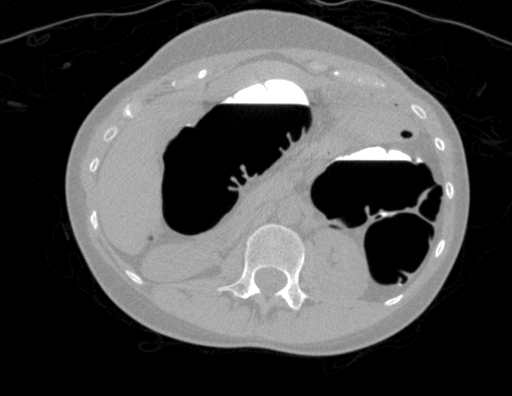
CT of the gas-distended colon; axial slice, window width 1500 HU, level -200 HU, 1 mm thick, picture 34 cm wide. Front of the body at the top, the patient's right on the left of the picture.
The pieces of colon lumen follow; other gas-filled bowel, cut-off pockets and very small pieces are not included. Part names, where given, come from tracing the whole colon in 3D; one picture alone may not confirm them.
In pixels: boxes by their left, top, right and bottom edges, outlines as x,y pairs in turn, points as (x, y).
Position: prone, as the fluid layers on the front side.
Level: about 11 cm above the iliac crests. The open lumen of the colon shows in 4 places.
1. Colonic loop, on the patient's right: outline (271,79,291,81,303,91,310,119,307,128,303,125,295,140,287,131,288,145,278,147,280,155,261,173,249,175,246,166,239,165,245,180,241,183,234,175,229,177,236,186,229,184,226,188,237,192,237,197,212,226,191,234,172,228,163,212,167,147,184,128,194,128,219,102,245,87); 4.8 cm wide; about 15% fluid, contrast-tagged, about 930 HU, up to 19 mm deep, fluid at (l=219, t=79, r=307, b=107).
2. Colonic loop, on the patient's left: outline (371,147,397,150,420,159,434,184,421,191,412,206,390,210,380,207,371,214,366,204,366,218,358,225,349,226,341,217,328,218,313,201,314,182,337,157); 3.9 cm wide; fluid fills about 15%, tagged (890 HU), up to 11 mm deep, fluid at (l=334, t=147, r=417, b=163).
3. Colonic loop, on the patient's left: (l=365, t=213, r=432, b=283); 3.6 cm wide; gas only.
4. Colonic loop, on the patient's left: outline (436,186,440,186,441,194,439,196,440,200,438,209,434,218,431,220,420,212,420,206,428,198,429,193); 1.2 cm wide; no fluid.
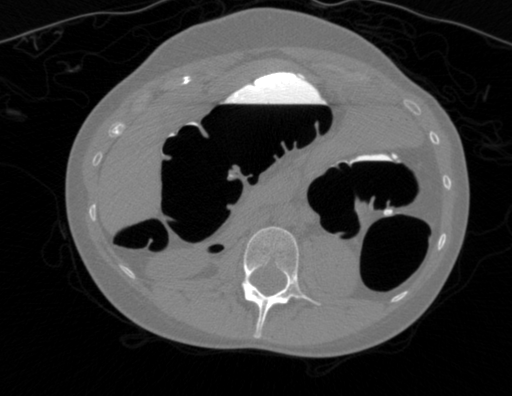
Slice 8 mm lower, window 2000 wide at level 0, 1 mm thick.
The open lumen of the colon shows in 3 places.
1. Colonic loop, across the midline: outline (276,72,300,74,317,90,330,111,328,128,321,133,316,119,315,134,308,143,298,147,294,140,289,149,281,140,283,153,272,155,274,160,254,183,248,180,252,173,244,174,233,163,225,179,238,180,241,190,234,202,225,205,227,216,209,235,196,241,184,239,169,224,176,219,162,209,162,165,172,159,163,150,167,139,177,136,185,126,197,128,207,139,210,136,202,120,219,102,255,79); 4.8 cm wide; fluid fills about 15%, contrast-tagged, about 920 HU, up to 24 mm deep, fluid at (l=219, t=72, r=326, b=107).
2. Colonic loop, on the patient's left: outline (393,154,413,176,416,183,413,198,397,206,388,198,383,208,377,208,374,194,368,200,355,194,352,209,357,231,343,237,346,233,343,230,326,229,308,199,311,184,329,169,339,170,342,163,351,168,347,160); 2.9 cm wide; fluid fills about 5%, tagged (710 HU), up to 8 mm deep, fluid at (l=346, t=154, r=400, b=165).
3. Colonic loop, on the patient's left: (l=361, t=215, r=429, b=290); 4.0 cm wide; no fluid.
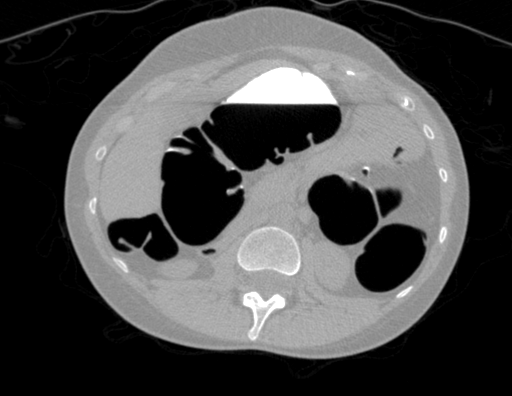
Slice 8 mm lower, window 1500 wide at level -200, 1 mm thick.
5 separate pieces of colon lumen.
1. Colonic loop, on the patient's right: (l=162, t=128, r=242, b=244); 4.3 cm wide; no fluid.
2. Colonic loop, across the midline: outline (277,68,293,68,318,77,336,102,338,126,318,142,309,131,305,135,309,145,299,150,290,151,286,146,280,152,275,146,274,158,282,158,279,163,266,157,256,168,242,169,202,126,206,121,214,124,211,114,220,102,252,79); 5.1 cm wide; 35% of it is fluid, contrast-tagged, about 910 HU, up to 26 mm deep, fluid at (l=219, t=68, r=336, b=106).
3. Colonic loop, on the patient's left: (l=309, t=175, r=377, b=244); 3.6 cm wide; filled with gas.
4. Colonic loop, on the patient's left: (l=356, t=225, r=424, b=290); 3.6 cm wide; filled with gas.
5. Colonic loop, on the patient's left: (l=377, t=191, r=399, b=215); 1.2 cm wide; gas only.